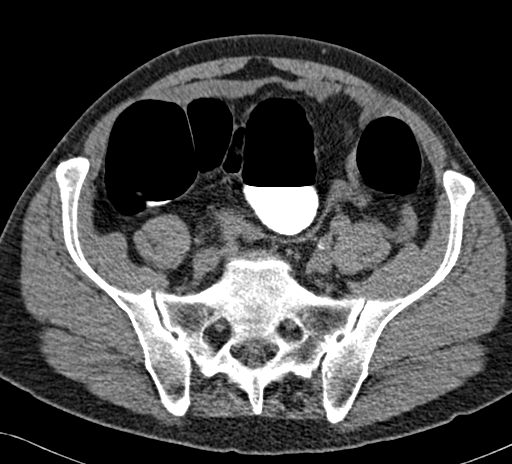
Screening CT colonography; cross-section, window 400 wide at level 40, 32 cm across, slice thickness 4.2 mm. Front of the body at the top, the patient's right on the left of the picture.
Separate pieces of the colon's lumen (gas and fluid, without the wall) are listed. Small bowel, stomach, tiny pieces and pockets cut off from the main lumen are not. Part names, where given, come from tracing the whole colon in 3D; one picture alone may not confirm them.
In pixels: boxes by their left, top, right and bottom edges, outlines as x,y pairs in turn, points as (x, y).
Patient supine: fluid settles along the back wall.
Level: about 6 cm below the iliac crests. Colon lumen: 4 pieces.
1. Colonic loop, on the patient's right: (l=107, t=101, r=194, b=211); 5.0 cm wide; under 5% fluid, tagged bright, near 400 HU, up to 4 mm deep, fluid at (l=149, t=199, r=165, b=204).
2. Colonic loop, on the patient's right: (l=189, t=100, r=231, b=168); 2.4 cm wide; filled with gas.
3. Colonic loop, near the midline: (l=244, t=101, r=313, b=233); 4.2 cm wide; fluid fills about 35%, tagged bright, near 950 HU, up to 32 mm deep, fluid at (l=245, t=183, r=311, b=233).
4. Colonic loop, on the patient's left: (l=358, t=118, r=419, b=192); 3.7 cm wide; no fluid.